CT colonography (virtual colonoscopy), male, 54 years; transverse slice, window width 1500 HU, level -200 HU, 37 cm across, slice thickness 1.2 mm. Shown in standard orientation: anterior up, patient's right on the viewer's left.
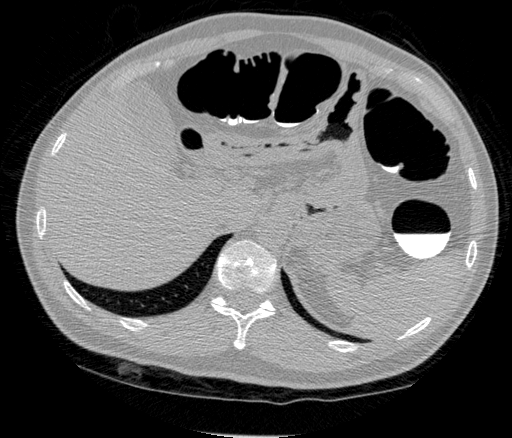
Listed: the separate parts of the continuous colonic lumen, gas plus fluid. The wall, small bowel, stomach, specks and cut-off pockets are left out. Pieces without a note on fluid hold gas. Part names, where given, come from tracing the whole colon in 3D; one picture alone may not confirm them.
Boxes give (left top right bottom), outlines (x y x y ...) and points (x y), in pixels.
The fluid lies against the posterior wall of the bowel, so the patient is supine.
The slice lies about 15 cm above the top of the iliac crests. The open lumen of the colon shows in 4 places.
| Part | Side | Place | Width | Content |
| --- | --- | --- | --- | --- |
| transverse colon | near the midline | (178 50 280 124) | 3.6 cm | fluid fills about 5%, tagged (820 HU), up to 7 mm deep, fluid at (220 115 254 124) |
| transverse colon | on the patient's left | (275 53 340 122) | 3.5 cm | gas, with bright residue at its wall |
| splenic flexure running into the transverse colon | on the patient's left | (364 89 448 180) | 4.3 cm | a little fluid, tagged (1030 HU), up to 6 mm deep, fluid at (382 165 397 172) |
| descending colon near the splenic flexure | on the patient's left | (392 200 449 258) | 3.9 cm | about 45% fluid, tagged (1040 HU), up to 20 mm deep, fluid at (395 231 449 258) |
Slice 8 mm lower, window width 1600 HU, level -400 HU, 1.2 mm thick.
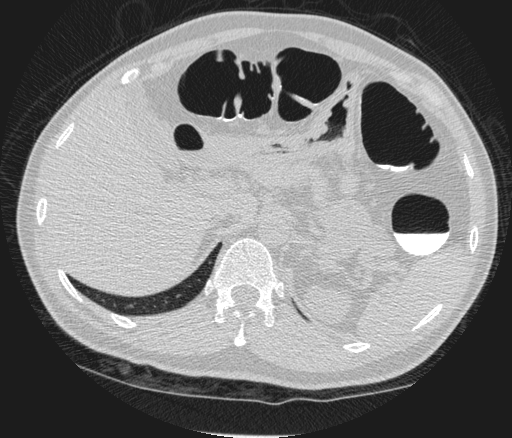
Colon lumen: 4 pieces.
| Part | Side | Place | Width | Content |
| --- | --- | --- | --- | --- |
| transverse colon | near the midline | (178 50 272 121) | 3.9 cm | gas, with bright residue at its wall |
| transverse colon | on the patient's left | (277 48 340 120) | 3.3 cm | gas |
| transverse colon near the splenic flexure | on the patient's left | (361 82 438 171) | 4.2 cm | a little fluid, tagged (790 HU), up to 6 mm deep, fluid at (379 164 408 171) |
| descending colon near the splenic flexure | on the patient's left | (392 195 448 254) | 3.8 cm | 35% of it is fluid, tagged bright, near 1020 HU, up to 17 mm deep, fluid at (395 231 447 254) |
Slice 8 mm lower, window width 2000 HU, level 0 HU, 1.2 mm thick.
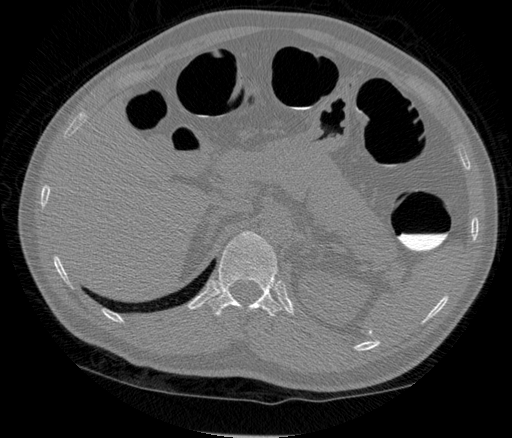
The open lumen of the colon shows in 5 places.
| Part | Side | Place | Width | Content |
| --- | --- | --- | --- | --- |
| hepatic flexure | on the patient's right | (126 90 166 128) | 2.4 cm | gas |
| transverse colon | on the patient's right | (177 50 242 115) | 3.8 cm | gas |
| transverse colon | on the patient's left | (272 47 337 106) | 3.7 cm | gas, with bright residue at its wall |
| transverse colon near the splenic flexure | on the patient's left | (357 79 424 165) | 3.7 cm | gas |
| descending colon near the splenic flexure | on the patient's left | (391 192 450 250) | 3.9 cm | 30% of it is fluid, tagged bright, near 980 HU, up to 14 mm deep, fluid at (397 231 446 250) |